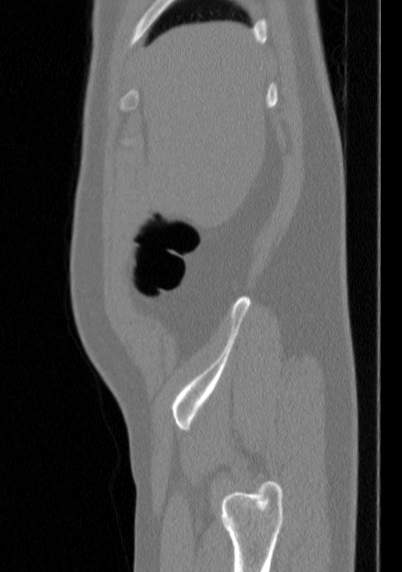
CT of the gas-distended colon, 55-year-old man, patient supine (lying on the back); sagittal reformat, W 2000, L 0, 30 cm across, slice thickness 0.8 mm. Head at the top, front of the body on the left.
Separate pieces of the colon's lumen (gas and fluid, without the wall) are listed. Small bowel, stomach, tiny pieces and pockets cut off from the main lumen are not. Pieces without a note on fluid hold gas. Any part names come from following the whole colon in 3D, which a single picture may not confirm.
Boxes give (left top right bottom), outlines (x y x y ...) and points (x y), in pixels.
The plane lies 13 cm right of the midline. The open lumen of the colon shows in one place.
1. Ascending colon: outline (156 216 161 224 180 222 193 229 198 242 193 249 182 253 172 248 165 249 180 258 184 266 183 273 177 285 167 289 157 286 157 292 151 295 139 289 136 283 137 256 141 247 136 239 153 222 159 224); 2.9 cm wide.